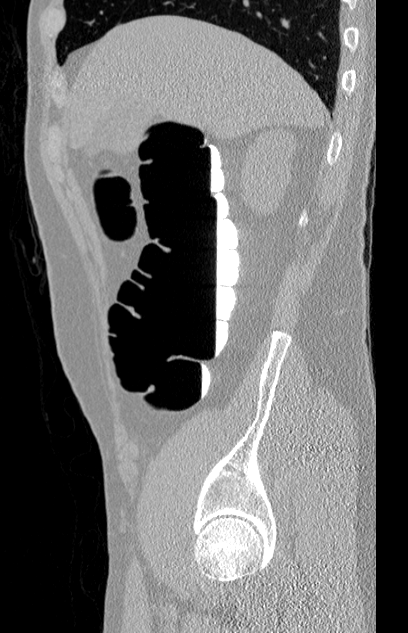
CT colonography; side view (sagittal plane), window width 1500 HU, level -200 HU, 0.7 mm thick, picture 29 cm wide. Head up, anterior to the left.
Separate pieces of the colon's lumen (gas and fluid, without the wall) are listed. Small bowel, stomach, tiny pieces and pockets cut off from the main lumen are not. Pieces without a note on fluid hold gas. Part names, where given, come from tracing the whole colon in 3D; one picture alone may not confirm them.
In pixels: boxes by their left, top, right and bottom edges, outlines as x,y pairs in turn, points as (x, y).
The fluid lies against the posterior wall of the bowel, so the patient is supine (lying on the back).
The plane lies 9 cm right of the midline. 2 separate pieces of colon lumen.
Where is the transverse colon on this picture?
(l=94, t=176, r=135, b=239), 2.4 cm wide.
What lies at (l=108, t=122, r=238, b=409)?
Stretch from the ascending colon to the cecum, 6.2 cm wide, fluid fills about 15%, tagged bright, near 1660 HU, up to 22 mm deep, fluid at (l=208, t=146, r=238, b=355) and (l=199, t=363, r=210, b=397).